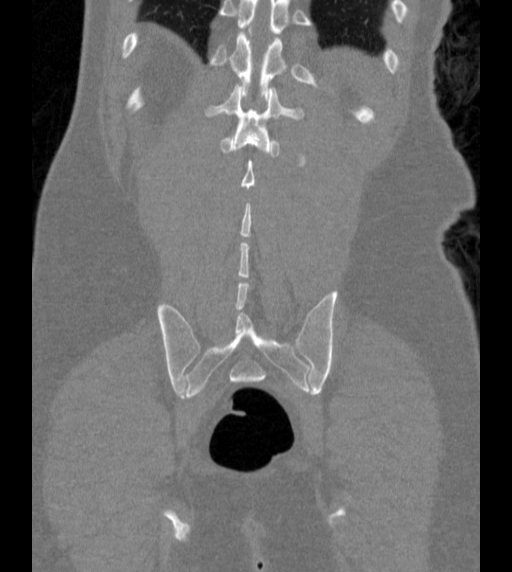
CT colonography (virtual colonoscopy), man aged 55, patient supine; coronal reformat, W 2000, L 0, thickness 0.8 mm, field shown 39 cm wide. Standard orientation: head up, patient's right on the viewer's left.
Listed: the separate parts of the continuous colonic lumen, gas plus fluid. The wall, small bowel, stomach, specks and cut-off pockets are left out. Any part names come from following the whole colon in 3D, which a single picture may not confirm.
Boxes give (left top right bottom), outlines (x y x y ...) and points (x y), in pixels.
The open lumen of the colon shows in one place.
Rectum near the sigmoid colon, near the midline, at (210 389 292 470): 4.0 cm wide, gas-filled, no fluid.